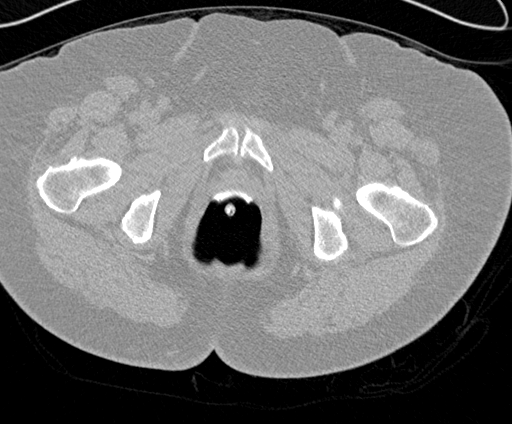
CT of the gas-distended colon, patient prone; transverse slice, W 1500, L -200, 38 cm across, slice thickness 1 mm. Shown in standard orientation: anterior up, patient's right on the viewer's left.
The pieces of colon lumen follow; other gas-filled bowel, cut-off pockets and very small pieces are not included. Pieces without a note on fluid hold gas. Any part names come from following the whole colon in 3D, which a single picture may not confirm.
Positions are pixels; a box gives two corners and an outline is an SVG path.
Level: about 16 cm below the iliac crests. One piece of colon lumen.
Rectum at x1=195 y1=199 x2=260 y2=265: 3.4 cm wide, gas, with bright residue at its wall.